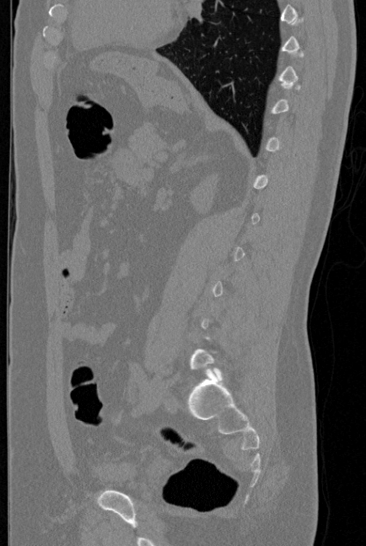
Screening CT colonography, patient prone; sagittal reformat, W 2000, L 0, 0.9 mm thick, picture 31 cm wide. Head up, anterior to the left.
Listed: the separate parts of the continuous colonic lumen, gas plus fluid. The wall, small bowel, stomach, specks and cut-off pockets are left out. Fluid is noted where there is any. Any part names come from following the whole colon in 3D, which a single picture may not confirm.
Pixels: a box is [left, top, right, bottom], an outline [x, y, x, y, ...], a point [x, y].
The plane lies 3 cm left of the midline. The open lumen of the colon shows in 5 places.
1. Transverse colon: [67, 101, 112, 157]; 2.9 cm wide.
2. Sigmoid colon: [71, 367, 92, 385]; 1.2 cm wide.
3. Sigmoid colon: [71, 384, 101, 424]; 1.9 cm wide.
4. Upper rectum or lowest sigmoid colon: [163, 429, 180, 442]; 0.8 cm wide.
5. Rectum: [163, 460, 236, 510]; 3.9 cm wide.